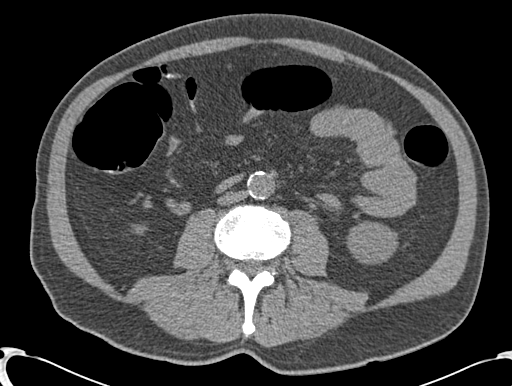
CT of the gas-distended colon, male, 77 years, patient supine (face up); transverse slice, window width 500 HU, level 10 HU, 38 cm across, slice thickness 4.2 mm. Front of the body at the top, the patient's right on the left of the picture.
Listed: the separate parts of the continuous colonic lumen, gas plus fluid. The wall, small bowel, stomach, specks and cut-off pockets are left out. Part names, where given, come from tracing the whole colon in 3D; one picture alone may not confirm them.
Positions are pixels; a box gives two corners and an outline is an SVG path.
Height: about 3 cm above the iliac crests. Colon lumen: 4 pieces.
1. Colonic loop, on the patient's right: x1=74 y1=83 x2=161 y2=167; 4.9 cm wide; no fluid.
2. Colonic loop, on the patient's right: outline M153 85L162 89L167 96L169 102V111L168 114L164 117L161 115L160 111L157 108L147 89V87Z; 1.0 cm wide; gas only.
3. Colonic loop, on the patient's left: x1=244 y1=67 x2=329 y2=109; 3.1 cm wide; filled with gas.
4. Colonic loop, on the patient's left: x1=405 y1=127 x2=446 y2=161; 2.5 cm wide; no fluid.
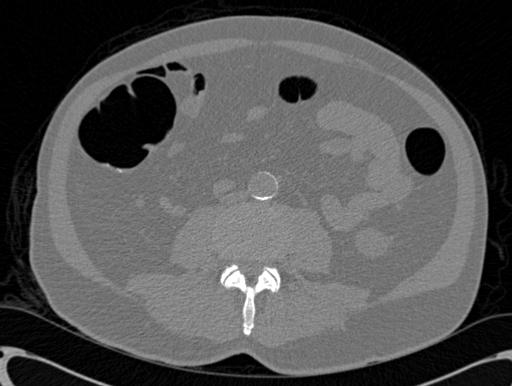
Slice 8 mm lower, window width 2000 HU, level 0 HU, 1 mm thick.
Colon lumen: 3 pieces.
1. Colonic loop, on the patient's right: x1=79 y1=77 x2=175 y2=167; 4.1 cm wide; filled with gas.
2. Colonic loop, on the patient's left: x1=279 y1=77 x2=315 y2=102; 1.5 cm wide; filled with gas.
3. Colonic loop, on the patient's left: x1=406 y1=128 x2=444 y2=174; 2.8 cm wide; gas only.
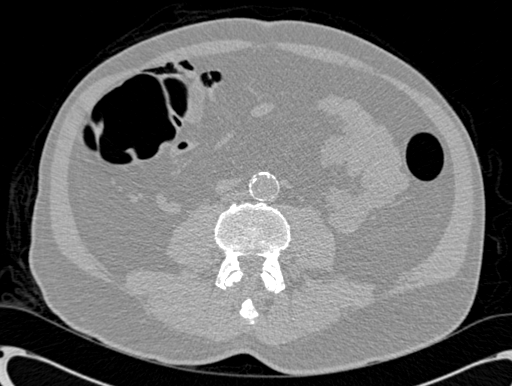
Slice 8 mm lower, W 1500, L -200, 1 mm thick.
The open lumen of the colon shows in 4 places.
1. Colonic loop, on the patient's right: x1=84 y1=126 x2=95 y2=149; 0.7 cm wide; no fluid.
2. Colonic loop, on the patient's right: x1=92 y1=74 x2=174 y2=163; 4.7 cm wide; gas-filled, no fluid.
3. Colonic loop, on the patient's right: outline M167 79H175L180 82L185 88V109L182 115L177 113L171 104L170 94L164 81Z; 1.2 cm wide; filled with gas.
4. Colonic loop, on the patient's left: x1=406 y1=133 x2=442 y2=180; 2.6 cm wide; gas-filled, no fluid.